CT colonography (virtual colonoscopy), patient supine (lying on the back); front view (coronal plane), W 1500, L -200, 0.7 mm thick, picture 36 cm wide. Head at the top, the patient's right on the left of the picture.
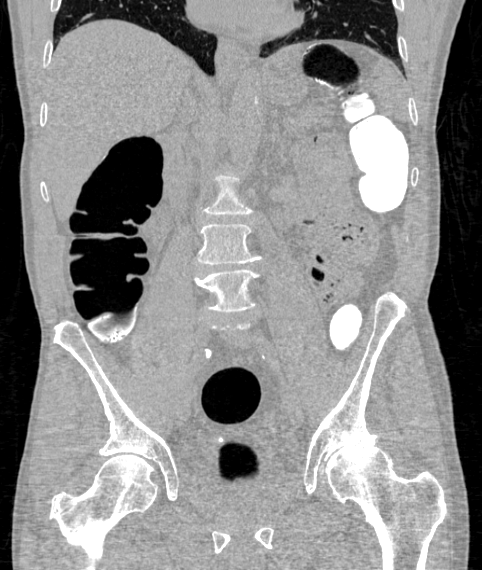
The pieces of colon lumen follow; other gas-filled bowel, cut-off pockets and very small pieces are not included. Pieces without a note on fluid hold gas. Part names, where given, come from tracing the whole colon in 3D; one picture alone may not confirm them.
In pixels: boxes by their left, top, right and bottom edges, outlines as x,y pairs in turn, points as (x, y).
Colon lumen: 6 pieces.
Ascending colon near the right colic (hepatic) flexure, on the patient's right, at (l=70, t=137, r=162, b=234): 4.6 cm wide. Ascending colon, on the patient's right, at (l=70, t=237, r=148, b=342): 3.5 cm wide, about 15% fluid, tagged (360 HU), fluid at (l=88, t=309, r=135, b=339). Rectosigmoid region, near the midline, at (l=202, t=369, r=260, b=422): 3.9 cm wide. Rectum, near the midline, at (l=220, t=444, r=256, b=477): 2.2 cm wide. Descending colon running into the left colic (splenic) flexure, on the patient's left, at outline (322,43,339,48,354,61,357,79,372,100,374,113,390,120,403,136,407,149,406,186,400,203,392,209,376,212,364,204,359,182,366,172,358,165,350,143,354,124,345,118,339,91,309,78,304,68,306,52,312,45): 3.9 cm wide, fluid fills about 80%, tagged (1080 HU), fluid at outline (357,73,355,82,363,88,360,92,368,94,375,114,386,117,400,131,407,149,403,196,397,206,383,212,366,206,361,197,359,182,366,172,358,165,351,148,350,130,354,124,345,118,343,97,336,88,311,79,308,74,347,82). Junction of the sigmoid and descending colon, on the patient's left, at (l=330, t=305, r=361, b=348): 2.1 cm wide, filled with fluid, contrast-tagged, about 1120 HU.